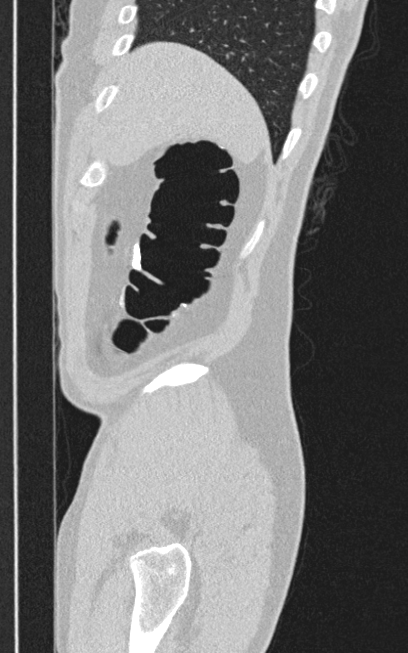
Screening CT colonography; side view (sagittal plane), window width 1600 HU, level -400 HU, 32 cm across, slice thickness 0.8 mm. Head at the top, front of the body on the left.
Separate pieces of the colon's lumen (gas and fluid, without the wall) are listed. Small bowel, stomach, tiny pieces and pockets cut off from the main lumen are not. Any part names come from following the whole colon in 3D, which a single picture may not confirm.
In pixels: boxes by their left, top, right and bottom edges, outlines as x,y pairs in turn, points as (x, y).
The fluid lies against the front wall of the bowel, so the patient is prone (lying on the front).
The plane lies 13 cm right of the midline. The open lumen of the colon shows in 4 places.
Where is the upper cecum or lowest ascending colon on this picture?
Cecum near the ascending colon, (l=113, t=319, r=146, b=352), 2.0 cm wide, no fluid; (l=145, t=319, r=168, b=332), 1.0 cm wide, gas-filled, no fluid.
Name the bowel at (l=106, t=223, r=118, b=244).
Transverse colon, 0.6 cm wide, gas-filled, no fluid.
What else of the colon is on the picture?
Right colic (hepatic) flexure running into the ascending colon, outline (199,141,215,144,231,159,230,166,217,170,232,170,238,181,235,201,218,202,233,207,232,218,227,225,204,224,225,231,220,245,198,246,219,253,215,264,203,269,210,275,203,277,205,292,168,314,138,318,120,303,123,288,139,292,130,272,164,284,132,265,142,234,157,237,148,228,149,215,165,179,157,177,154,163,175,144), 4.7 cm wide, under 5% fluid, tagged (2440 HU), up to 9 mm deep, fluid at (l=132, t=242, r=142, b=269) and (l=120, t=288, r=126, b=308).